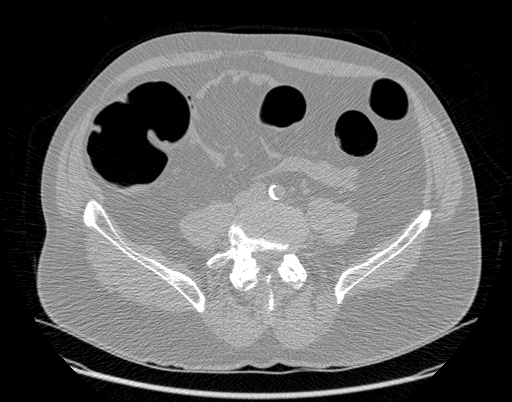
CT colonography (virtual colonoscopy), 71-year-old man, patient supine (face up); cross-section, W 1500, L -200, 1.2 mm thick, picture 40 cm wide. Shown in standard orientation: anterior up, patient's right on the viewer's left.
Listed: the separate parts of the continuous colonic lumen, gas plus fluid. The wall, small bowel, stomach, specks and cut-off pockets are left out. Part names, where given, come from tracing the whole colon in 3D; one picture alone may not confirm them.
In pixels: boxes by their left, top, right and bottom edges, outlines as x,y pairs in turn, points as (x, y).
The slice lies about 2 cm below the iliac crests. Colon lumen: 4 pieces.
1. Cecum near the ascending colon, on the patient's right: (l=87, t=82, r=189, b=185); 4.6 cm wide; gas-filled, no fluid.
2. Sigmoid colon, near the midline: (l=261, t=86, r=305, b=126); 3.0 cm wide; filled with gas.
3. Sigmoid colon, on the patient's left: (l=335, t=111, r=376, b=155); 2.8 cm wide; gas-filled, no fluid.
4. Sigmoid-descending junction, on the patient's left: (l=370, t=79, r=407, b=119); 2.7 cm wide; gas-filled, no fluid.